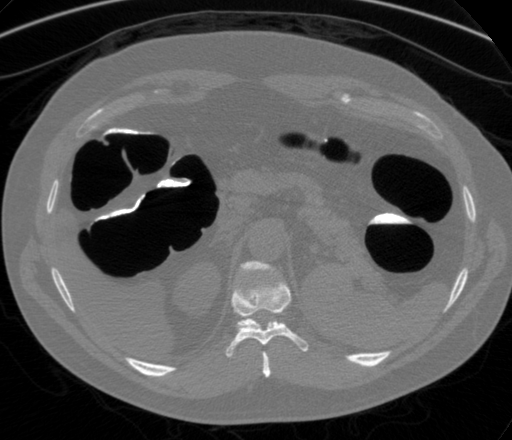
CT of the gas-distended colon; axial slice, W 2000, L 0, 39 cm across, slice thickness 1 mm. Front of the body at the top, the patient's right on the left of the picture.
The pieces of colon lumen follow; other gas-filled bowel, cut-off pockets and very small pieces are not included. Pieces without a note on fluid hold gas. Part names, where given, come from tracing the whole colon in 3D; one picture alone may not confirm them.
Pixels: a box is [left, top, right, bottom], an outline [x, y, x, y, ...], a point [x, y].
Patient prone (lying on the front): fluid settles along the anterior wall.
Level: about 18 cm above the top of the iliac crests. 6 separate pieces of colon lumen.
| Part | Side | Place | Width | Content |
| --- | --- | --- | --- | --- |
| colonic loop | on the patient's right | outline [111, 127, 153, 132, 167, 143, 165, 160, 156, 170, 142, 173, 133, 167, 123, 146, 120, 156, 131, 174, 128, 184, 102, 205, 80, 209, 72, 198, 76, 155, 91, 141, 108, 146, 110, 142, 105, 132] | 4.0 cm | about 5% fluid, tagged bright, near 540 HU, up to 8 mm deep, fluid at [105, 127, 153, 136] |
| colonic loop | on the patient's right | outline [186, 156, 199, 159, 213, 182, 217, 207, 210, 224, 199, 229, 200, 235, 189, 246, 179, 250, 170, 244, 165, 258, 151, 268, 124, 276, 104, 271, 82, 247, 81, 232, 90, 234, 101, 215, 134, 205, 137, 210, 146, 194, 162, 180, 188, 181, 189, 186, 191, 178, 171, 173] | 4.9 cm | fluid fills about 5%, tagged bright, near 1110 HU, up to 8 mm deep, fluid at [156, 179, 188, 189] and [96, 205, 136, 221] |
| colonic loop | on the patient's left | [287, 135, 302, 144] | 0.6 cm | gas |
| colonic loop | on the patient's left | [322, 139, 346, 159] | 1.4 cm | gas |
| colonic loop | on the patient's left | [366, 213, 432, 271] | 3.9 cm | about 15% fluid, tagged (1210 HU), up to 10 mm deep, fluid at [370, 213, 409, 225] |
| colonic loop | on the patient's left | [373, 155, 451, 221] | 3.9 cm | gas |